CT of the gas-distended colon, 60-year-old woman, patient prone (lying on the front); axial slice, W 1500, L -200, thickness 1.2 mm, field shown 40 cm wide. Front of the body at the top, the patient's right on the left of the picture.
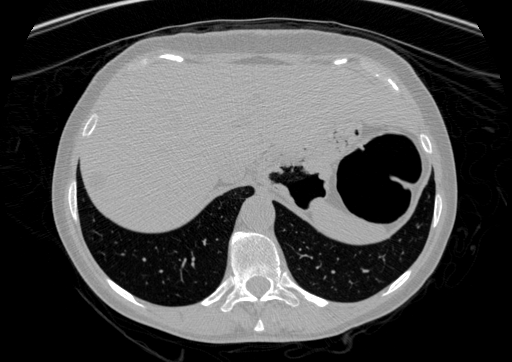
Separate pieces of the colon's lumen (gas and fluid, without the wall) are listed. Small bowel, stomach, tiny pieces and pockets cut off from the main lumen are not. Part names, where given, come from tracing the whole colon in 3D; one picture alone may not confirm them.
Positions are pixels; a box gives two corners and an outline is an SVG path.
Height: about 18 cm above the top of the iliac crests. One piece of colon lumen.
Left colic (splenic) flexure, on the patient's left, at x1=337 y1=134 x2=420 y2=222: 4.1 cm wide, filled with gas.